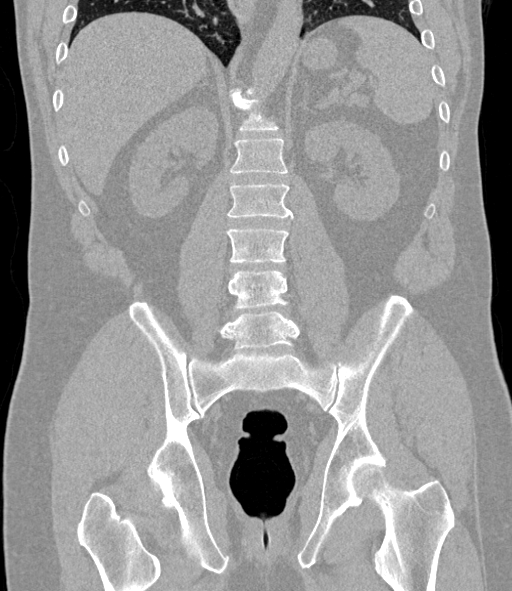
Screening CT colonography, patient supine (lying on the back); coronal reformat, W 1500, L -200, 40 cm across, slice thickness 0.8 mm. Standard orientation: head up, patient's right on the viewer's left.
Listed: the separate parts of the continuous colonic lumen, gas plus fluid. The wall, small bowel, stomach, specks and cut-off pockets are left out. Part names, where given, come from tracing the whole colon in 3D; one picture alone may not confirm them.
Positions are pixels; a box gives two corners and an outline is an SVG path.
Colon lumen: one piece.
Rectum, near the midline, at x1=230 y1=411 x2=294 y2=516: 4.8 cm wide, gas-filled, no fluid.